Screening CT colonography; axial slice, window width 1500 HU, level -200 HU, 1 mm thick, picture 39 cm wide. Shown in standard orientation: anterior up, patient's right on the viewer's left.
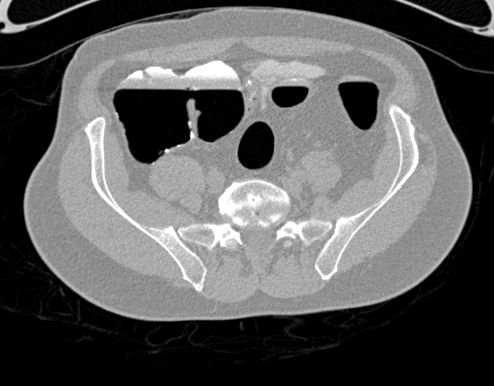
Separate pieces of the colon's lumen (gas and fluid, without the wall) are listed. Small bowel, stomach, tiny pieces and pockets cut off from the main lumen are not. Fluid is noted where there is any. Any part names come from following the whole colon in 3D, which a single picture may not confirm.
Positions are pixels; a box gives two corners and an outline is an SVG path.
Patient prone: fluid settles along the front wall.
The slice lies about 4 cm below the iliac crests. Colon lumen: 4 pieces.
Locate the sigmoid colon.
Near the midline, x1=238 y1=122 x2=273 y2=168, 2.6 cm wide; on the patient's left, x1=272 y1=80 x2=319 y2=106, 2.0 cm wide, about 35% fluid, untagged (90 HU), fluid at x1=277 y1=80 x2=319 y2=94; sigmoid colon near the descending colon, on the patient's left, x1=339 y1=82 x2=377 y2=128, 2.6 cm wide.
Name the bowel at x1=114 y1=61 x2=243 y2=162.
Cecum near the ascending colon, 5.4 cm wide, 30% of it is fluid, contrast-tagged, about 460 HU, up to 23 mm deep, fluid at x1=119 y1=61 x2=240 y2=90.